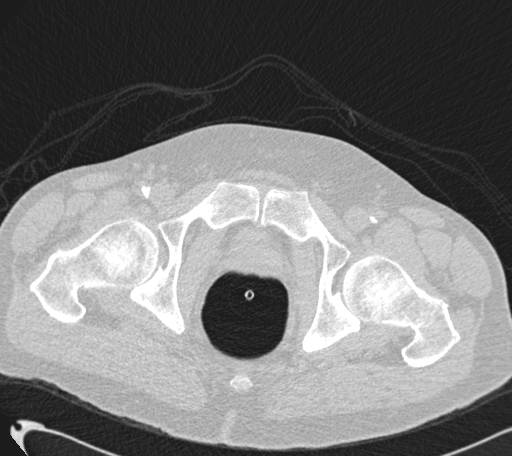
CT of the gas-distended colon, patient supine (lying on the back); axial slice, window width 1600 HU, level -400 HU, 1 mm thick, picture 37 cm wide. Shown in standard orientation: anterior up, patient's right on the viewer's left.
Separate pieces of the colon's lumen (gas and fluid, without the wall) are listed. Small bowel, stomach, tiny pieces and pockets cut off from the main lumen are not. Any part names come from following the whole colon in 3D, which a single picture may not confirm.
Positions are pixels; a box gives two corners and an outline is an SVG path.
Level: about 17 cm below the iliac crests. One piece of colon lumen.
| Part | Side | Place | Width | Content |
| --- | --- | --- | --- | --- |
| rectum | near the midline | x1=202 y1=274 x2=287 y2=357 | 5.9 cm | filled with gas |
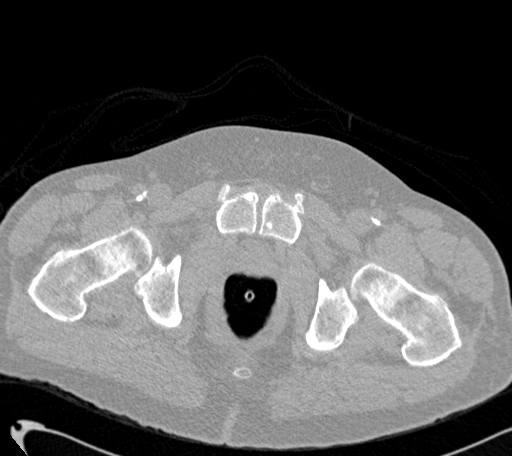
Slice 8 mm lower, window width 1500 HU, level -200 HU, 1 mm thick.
Colon lumen: one piece.
| Part | Side | Place | Width | Content |
| --- | --- | --- | --- | --- |
| rectum | near the midline | x1=225 y1=275 x2=275 y2=336 | 3.3 cm | gas-filled, no fluid |
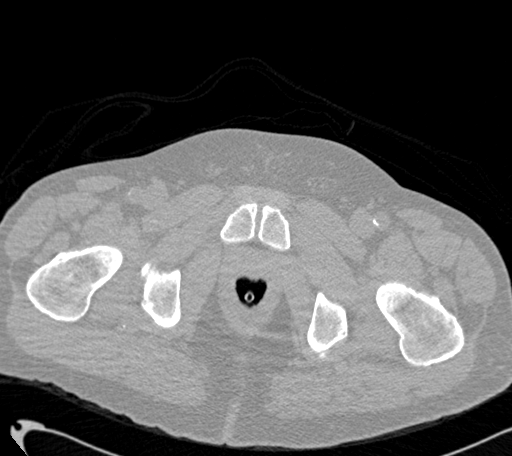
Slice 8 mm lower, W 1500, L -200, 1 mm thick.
One piece of colon lumen.
| Part | Side | Place | Width | Content |
| --- | --- | --- | --- | --- |
| rectum | near the midline | outline M240 279L248 280L251 283H256L259 280L262 283H264V291L262 296L256 303L253 302L249 304L255 298L254 293L250 289L247 290L243 295V299L245 302L240 299L236 288L237 281Z | 0.9 cm | gas-filled, no fluid |